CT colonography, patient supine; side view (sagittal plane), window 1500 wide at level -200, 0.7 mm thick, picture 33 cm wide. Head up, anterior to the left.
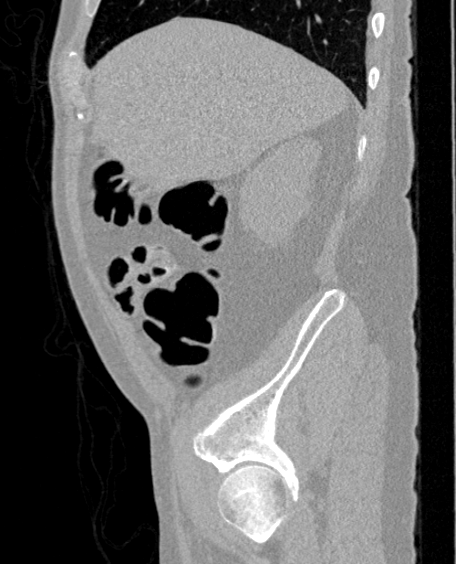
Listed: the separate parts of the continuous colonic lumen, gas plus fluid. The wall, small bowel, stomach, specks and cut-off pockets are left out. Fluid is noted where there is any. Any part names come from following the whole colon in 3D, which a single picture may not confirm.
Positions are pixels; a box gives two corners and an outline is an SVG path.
The plane lies 10 cm right of the midline. Colon lumen: 5 pieces.
Transverse colon at outline M110 161L118 162L122 170L119 173L111 174L107 181L111 183L120 179V182L112 190L115 193L126 190V194L132 201L133 214L128 213L127 220L122 225L114 222L115 206L110 210L108 221L95 210L97 190L94 174L103 164Z: 1.5 cm wide. Transverse colon near the right colic (hepatic) flexure at x1=139 y1=206 x2=150 y2=223: 0.8 cm wide. Cecum near the ascending colon at x1=144 y1=273 x2=217 y2=364: 3.3 cm wide. Right colic (hepatic) flexure at x1=159 y1=181 x2=226 y2=240: 3.0 cm wide. Right colic (hepatic) flexure at x1=203 y1=241 x2=219 y2=250: 0.5 cm wide.